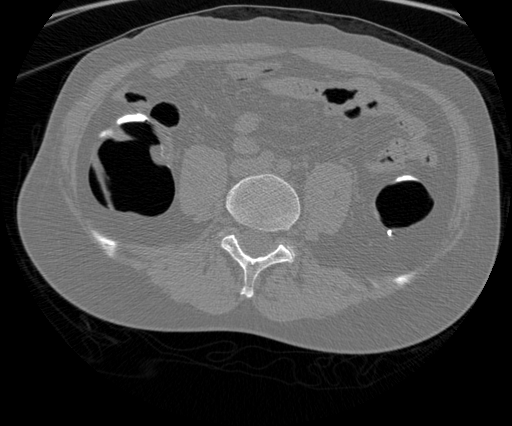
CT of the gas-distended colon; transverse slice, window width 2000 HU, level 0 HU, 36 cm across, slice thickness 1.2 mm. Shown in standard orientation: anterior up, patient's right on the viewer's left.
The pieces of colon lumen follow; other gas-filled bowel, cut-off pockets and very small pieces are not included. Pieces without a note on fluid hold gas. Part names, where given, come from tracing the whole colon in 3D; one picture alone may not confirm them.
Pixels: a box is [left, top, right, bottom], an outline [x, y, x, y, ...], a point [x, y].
The fluid lies against the anterior wall of the bowel, so the patient is prone.
The slice lies at the iliac crests. Colon lumen: 3 pieces.
Colonic loop, on the patient's right, at [89, 168, 105, 205]: 0.5 cm wide. Colonic loop, on the patient's right, at outline [138, 113, 146, 116, 145, 123, 158, 141, 148, 146, 150, 159, 155, 165, 166, 167, 173, 181, 171, 202, 164, 211, 154, 215, 116, 209, 108, 187, 110, 177, 98, 153, 107, 140, 102, 137, 107, 129, 111, 130, 108, 139, 114, 142, 136, 140, 117, 121, 122, 116]: 3.7 cm wide, 5% of it is fluid, tagged (1560 HU), up to 8 mm deep, fluid at [117, 113, 147, 124] and [102, 129, 111, 139]. Colonic loop, on the patient's left, at [376, 175, 432, 227]: 3.1 cm wide, about 5% fluid, tagged bright, near 1020 HU, up to 7 mm deep, fluid at [393, 175, 416, 184].
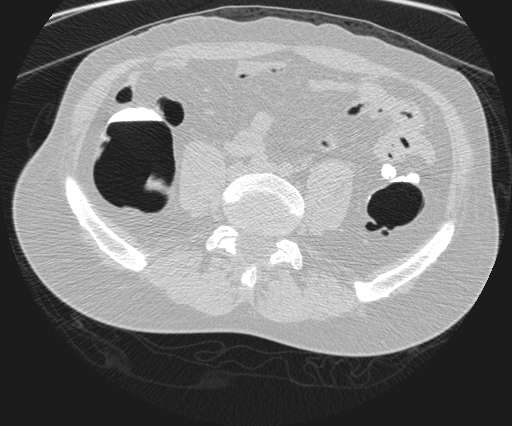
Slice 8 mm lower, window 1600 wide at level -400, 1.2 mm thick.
The open lumen of the colon shows in 2 places.
Colonic loop, on the patient's right, at [94, 108, 174, 211]: 4.2 cm wide, fluid fills about 10%, tagged (1790 HU), up to 11 mm deep, fluid at [110, 108, 160, 123]. Colonic loop, on the patient's left, at outline [386, 165, 393, 168, 396, 177, 405, 177, 410, 174, 417, 176, 417, 189, 421, 195, 421, 202, 415, 215, 407, 222, 394, 225, 392, 228, 382, 225, 371, 230, 366, 225, 369, 222, 376, 225, 377, 222, 368, 212, 369, 202, 377, 191, 392, 184, 393, 178, 386, 175]: 2.8 cm wide, fluid fills about 15%, contrast-tagged, about 1350 HU, fluid at [386, 165, 418, 188].
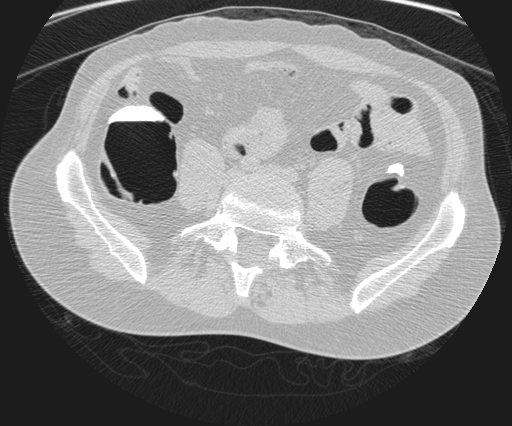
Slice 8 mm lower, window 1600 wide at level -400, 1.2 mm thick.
The open lumen of the colon shows in 4 places.
Colonic loop, on the patient's right, at [101, 163, 120, 197]: 0.6 cm wide. Colonic loop, on the patient's right, at [105, 106, 175, 203]: 4.3 cm wide, about 15% fluid, tagged (1460 HU), up to 13 mm deep, fluid at [109, 106, 162, 124]. Colonic loop, on the patient's left, at [362, 180, 414, 226]: 2.6 cm wide. Colonic loop, on the patient's left, at [387, 164, 401, 173]: 0.7 cm wide, fluid-filled, almost no gas, tagged bright, near 1250 HU.